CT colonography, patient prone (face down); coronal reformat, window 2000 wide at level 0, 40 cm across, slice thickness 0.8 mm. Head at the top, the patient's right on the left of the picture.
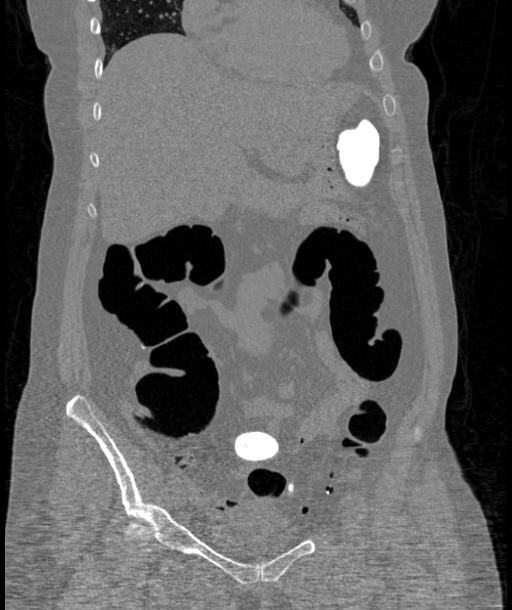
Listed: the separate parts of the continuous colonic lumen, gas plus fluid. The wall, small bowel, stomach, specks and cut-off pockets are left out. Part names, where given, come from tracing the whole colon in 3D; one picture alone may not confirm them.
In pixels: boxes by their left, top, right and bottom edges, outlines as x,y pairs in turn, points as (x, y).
8 separate pieces of colon lumen.
Stretch from the hepatic flexure to the upper cecum or lowest ascending colon, on the patient's right, at outline (113,245,126,248,133,265,132,274,141,279,134,291,147,285,166,296,157,309,174,301,185,316,185,329,158,343,146,345,116,313,104,307,99,297,99,281,104,276,108,249): 2.9 cm wide, no fluid. Transverse colon running into the hepatic flexure, on the patient's right, at (l=136, t=225, r=224, b=285): 3.2 cm wide, gas only. Cecum near the ascending colon, on the patient's right, at (l=136, t=333, r=218, b=437): 4.3 cm wide, gas-filled, no fluid. Sigmoid colon, near the midline, at (l=234, t=432, r=278, b=461): 1.8 cm wide, filled with fluid, contrast-tagged, about 1830 HU. Sigmoid colon, near the midline, at (l=248, t=469, r=285, b=495): 1.9 cm wide, no fluid. Transverse colon, on the patient's left, at outline (320,227,333,228,337,233,348,231,367,246,375,261,373,271,378,278,374,286,381,289,382,299,371,314,376,324,366,343,373,346,375,341,383,341,383,334,389,330,397,332,401,342,394,370,382,380,360,376,336,345,330,320,330,261,324,259,324,268,313,279,313,285,302,283,293,271,298,249): 3.7 cm wide, gas only. Splenic flexure running into the transverse colon, on the patient's left, at (l=337, t=120, r=379, b=187): 3.0 cm wide, fluid-filled, almost no gas, contrast-tagged, about 1300 HU. Sigmoid-descending junction, on the patient's left, at (l=349, t=401, r=385, b=441): 2.2 cm wide, no fluid.